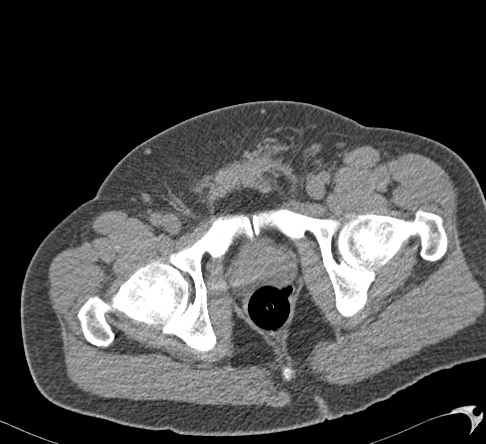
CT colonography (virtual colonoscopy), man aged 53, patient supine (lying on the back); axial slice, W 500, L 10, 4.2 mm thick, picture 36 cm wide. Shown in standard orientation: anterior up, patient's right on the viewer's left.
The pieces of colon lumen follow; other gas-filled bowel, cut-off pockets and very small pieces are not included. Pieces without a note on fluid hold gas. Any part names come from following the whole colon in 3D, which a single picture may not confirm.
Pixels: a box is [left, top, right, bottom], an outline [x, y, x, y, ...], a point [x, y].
Level: about 14 cm below the top of the iliac crests. The open lumen of the colon shows in one place.
Rectum at [249, 288, 290, 327]: 2.7 cm wide.